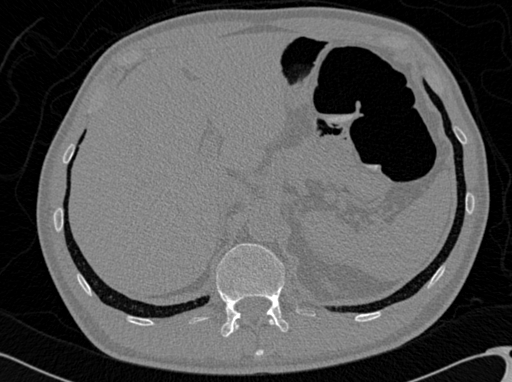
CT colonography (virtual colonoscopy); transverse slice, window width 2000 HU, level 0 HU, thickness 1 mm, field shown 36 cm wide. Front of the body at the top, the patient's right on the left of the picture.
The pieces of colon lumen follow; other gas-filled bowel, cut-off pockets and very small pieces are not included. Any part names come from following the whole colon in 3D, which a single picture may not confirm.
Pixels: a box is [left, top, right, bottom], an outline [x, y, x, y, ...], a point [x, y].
The fluid lies against the posterior wall of the bowel, so the patient is supine (face up).
Height: about 14 cm above the iliac crests. One piece of colon lumen.
Left colic (splenic) flexure running into the transverse colon, on the patient's left, at outline [345, 47, 368, 50, 405, 78, 404, 85, 414, 98, 411, 107, 421, 118, 435, 148, 433, 163, 423, 175, 393, 180, 383, 172, 380, 163, 362, 161, 350, 134, 353, 122, 364, 116, 358, 99, 351, 116, 344, 120, 329, 119, 317, 110, 314, 93, 322, 63, 334, 48]: 4.6 cm wide, a little fluid, tagged bright, near 250 HU, up to 6 mm deep, fluid at [324, 113, 351, 120].
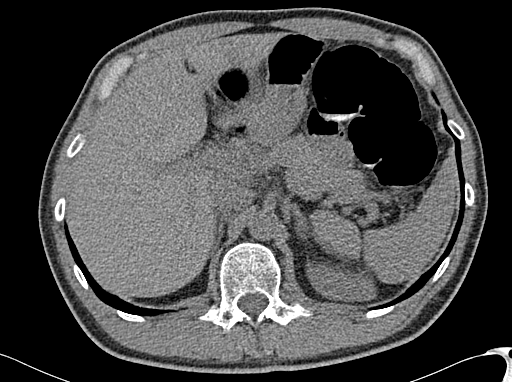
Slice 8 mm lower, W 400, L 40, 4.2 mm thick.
The open lumen of the colon shows in one place.
Left colic (splenic) flexure running into the transverse colon, on the patient's left, at outline [344, 47, 369, 50, 379, 62, 384, 60, 393, 65, 410, 84, 419, 112, 411, 123, 420, 123, 413, 135, 431, 135, 435, 146, 433, 162, 418, 180, 384, 183, 375, 170, 383, 162, 383, 155, 372, 162, 358, 156, 349, 128, 355, 119, 367, 117, 361, 112, 362, 102, 348, 112, 322, 109, 332, 103, 324, 92, 316, 96, 316, 69, 324, 57, 321, 65, 331, 65, 334, 53]: 3.8 cm wide, filled with gas.
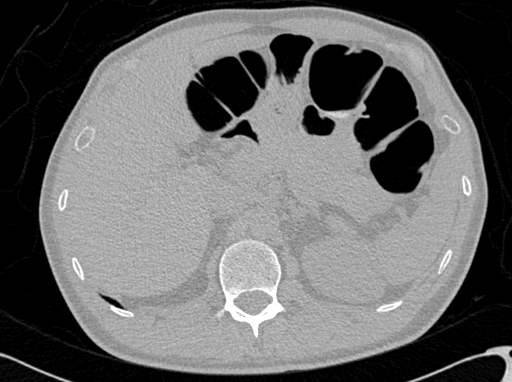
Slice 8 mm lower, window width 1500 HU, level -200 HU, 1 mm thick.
5 separate pieces of colon lumen.
Hepatic flexure, near the midline, at outline [227, 57, 238, 61, 257, 94, 252, 105, 238, 115, 214, 95, 213, 98, 230, 119, 217, 129, 206, 130, 188, 105, 187, 90, 192, 81, 203, 87, 196, 74, 203, 80, 202, 68]: 2.8 cm wide, gas only. Hepatic flexure, near the midline, at outline [244, 51, 254, 52, 260, 56, 265, 67, 263, 87, 261, 87, 258, 84, 241, 59, 240, 53]: 1.2 cm wide, gas-filled, no fluid. Transverse colon near the left colic (splenic) flexure, on the patient's left, at [309, 45, 381, 116]: 3.8 cm wide, under 5% fluid, tagged (230 HU), up to 6 mm deep, fluid at [332, 109, 350, 116]. Left colic (splenic) flexure, on the patient's left, at outline [386, 67, 399, 71, 405, 78, 415, 99, 417, 115, 390, 131, 370, 148, 364, 149, 355, 135, 355, 124, 361, 118, 370, 117, 368, 113, 363, 114, 367, 109, 365, 101]: 3.3 cm wide, gas-filled, no fluid. Left colic (splenic) flexure, on the patient's left, at outline [417, 121, 423, 122, 431, 133, 432, 152, 417, 168, 420, 177, 413, 189, 399, 192, 388, 190, 375, 177, 370, 165, 371, 159, 384, 152, 390, 143]: 2.9 cm wide, filled with gas.